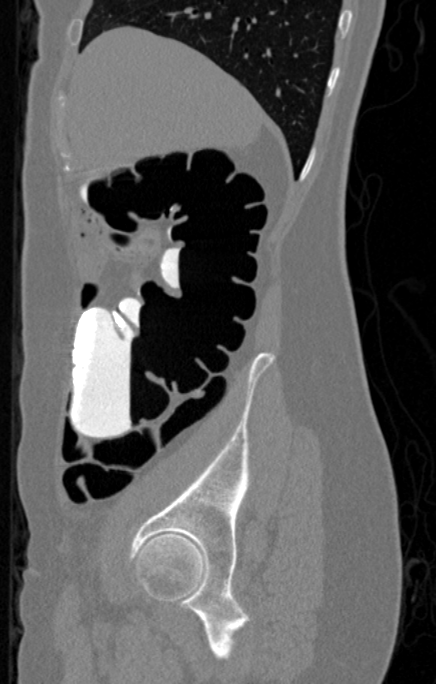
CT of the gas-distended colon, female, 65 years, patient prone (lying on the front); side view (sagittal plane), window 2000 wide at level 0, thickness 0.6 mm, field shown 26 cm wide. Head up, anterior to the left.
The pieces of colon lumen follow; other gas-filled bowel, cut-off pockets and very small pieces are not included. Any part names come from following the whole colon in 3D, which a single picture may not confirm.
Positions are pixels; a box gives two corners and an outline is an SVG path.
The plane lies 8 cm right of the midline. Colon lumen: one piece.
| Part | Place | Width | Content |
| --- | --- | --- | --- |
| stretch from the hepatic flexure to the cecum | outline M201 150H215L231 162L226 184L243 173L262 190V200L243 205L266 209L262 227L248 231L258 235L254 252L246 251L255 261L254 278L230 277L252 289L254 308L247 318L232 317L244 330L235 350L215 345L227 356L223 369L213 372L194 357L207 376L186 392L176 380L170 389L163 376L145 369L144 377L167 395L164 409L140 417L110 440H93L90 393L73 335L80 310L101 304L111 313L119 303H144L137 289L150 281L180 299L183 291L163 278L161 261L168 248L186 245L169 239L167 229L189 216L175 219L182 207L178 202L155 219L127 211L136 226L120 230L86 204L81 188L97 182L109 188L113 177L126 171L139 183L140 161L174 153L186 154L189 171Z | 4.4 cm | fluid fills about 25%, contrast-tagged, about 860 HU, up to 42 mm deep, fluid at x1=80 y1=184 x2=89 y2=204, x1=167 y1=228 x2=172 y2=239, x1=161 y1=247 x2=181 y2=288 and x1=73 y1=303 x2=144 y2=440 |